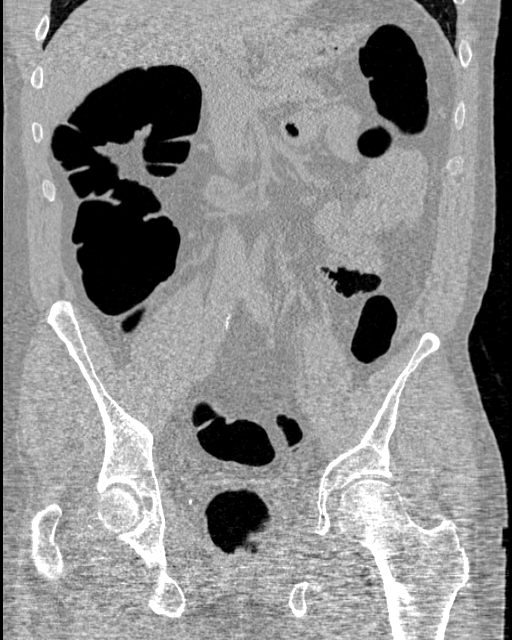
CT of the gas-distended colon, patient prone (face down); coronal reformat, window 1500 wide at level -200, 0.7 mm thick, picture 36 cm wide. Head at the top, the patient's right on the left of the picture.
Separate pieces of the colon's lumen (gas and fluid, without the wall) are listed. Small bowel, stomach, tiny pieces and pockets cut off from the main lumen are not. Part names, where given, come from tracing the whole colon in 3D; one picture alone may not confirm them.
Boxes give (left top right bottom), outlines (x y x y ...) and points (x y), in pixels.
9 separate pieces of colon lumen.
1. Stretch from the transverse colon to the ascending colon, on the patient's right: outline (169 65 189 72 201 94 195 131 163 140 188 141 185 159 144 158 151 122 135 129 127 142 91 147 114 164 119 180 148 188 159 203 141 219 165 217 179 235 166 279 123 312 107 314 88 297 77 258 84 243 72 237 83 202 122 202 113 198 111 187 79 196 69 177 90 165 65 168 52 139 60 125 80 130 68 121 92 91 133 68); 5.9 cm wide; no fluid.
2. Cecum, on the patient's right: (122 311 141 331); 0.7 cm wide; no fluid.
3. Transverse colon, on the patient's right: (147 164 175 176); 0.8 cm wide; gas only.
4. Sigmoid colon near the rectum, near the midline: outline (200 404 208 406 216 418 223 418 227 426 238 420 246 420 262 428 274 452 271 460 255 466 232 459 220 459 206 451 197 435 215 419 204 420 199 425 194 423 193 415); 2.9 cm wide; gas only.
5. Rectum, near the midline: (206 491 267 552); 3.2 cm wide; no fluid.
6. Sigmoid colon, on the patient's left: outline (282 415 287 420 293 420 297 424 301 432 301 437 297 442 291 445 289 445 290 441 287 439 285 432 283 430 284 428 281 425 278 425 277 418 278 416); 1.1 cm wide; filled with gas.
7. Sigmoid-descending junction, on the patient's left: (351 295 396 362); 2.5 cm wide; no fluid.
8. Transverse colon, on the patient's left: (358 128 390 156); 1.8 cm wide; gas only.
9. Descending colon running into the splenic flexure, on the patient's left: (359 25 427 132); 3.8 cm wide; gas-filled, no fluid.